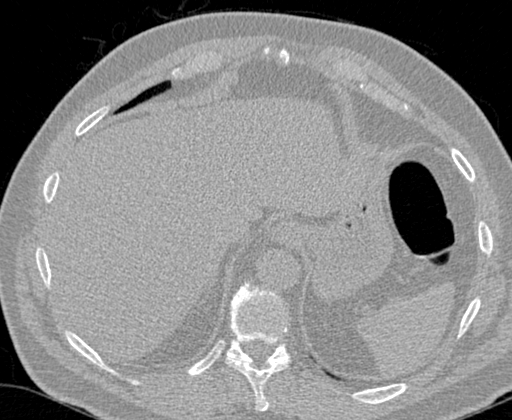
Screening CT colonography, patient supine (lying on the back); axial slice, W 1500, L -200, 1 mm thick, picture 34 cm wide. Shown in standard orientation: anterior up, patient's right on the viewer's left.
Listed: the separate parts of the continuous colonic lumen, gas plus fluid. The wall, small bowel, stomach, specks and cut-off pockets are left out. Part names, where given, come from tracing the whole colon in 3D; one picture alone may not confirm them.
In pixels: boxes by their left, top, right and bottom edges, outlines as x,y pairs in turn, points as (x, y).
The slice lies about 18 cm above the iliac crests. The open lumen of the colon shows in one place.
1. Splenic flexure, on the patient's left: (l=389, t=162, r=453, b=254); 3.5 cm wide; gas only.
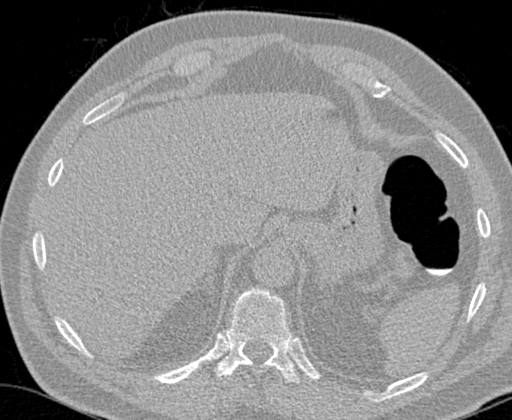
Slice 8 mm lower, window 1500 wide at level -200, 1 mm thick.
The open lumen of the colon shows in one place.
1. Splenic flexure, on the patient's left: outline (405,156,423,160,445,190,446,209,437,219,441,222,451,218,458,230,456,260,447,273,429,272,416,256,413,245,399,238,394,230,392,196,383,191,383,185,389,167); 3.5 cm wide; under 5% fluid, contrast-tagged, about 670 HU, up to 5 mm deep, fluid at (l=427, t=267, r=451, b=274).
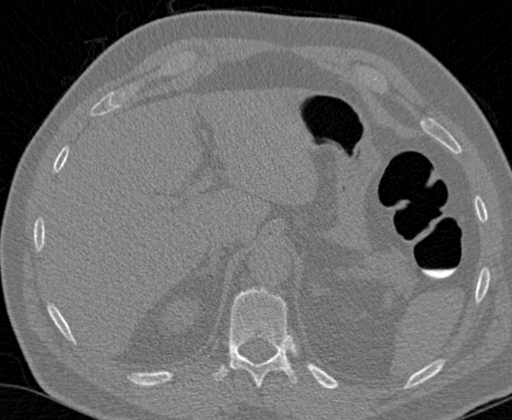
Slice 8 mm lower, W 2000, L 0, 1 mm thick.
Colon lumen: 2 pieces.
1. Splenic flexure running into the transverse colon, on the patient's left: outline (406,152,418,153,431,164,424,183,426,188,440,180,446,189,445,201,438,207,441,213,431,218,409,239,398,232,394,216,411,201,400,198,393,204,385,205,379,195,381,179,391,160); 2.7 cm wide; no fluid.
2. Splenic flexure, on the patient's left: (l=414, t=218, r=460, b=277); 2.8 cm wide; about 15% fluid, tagged bright, near 930 HU, up to 8 mm deep, fluid at (l=422, t=266, r=455, b=277).